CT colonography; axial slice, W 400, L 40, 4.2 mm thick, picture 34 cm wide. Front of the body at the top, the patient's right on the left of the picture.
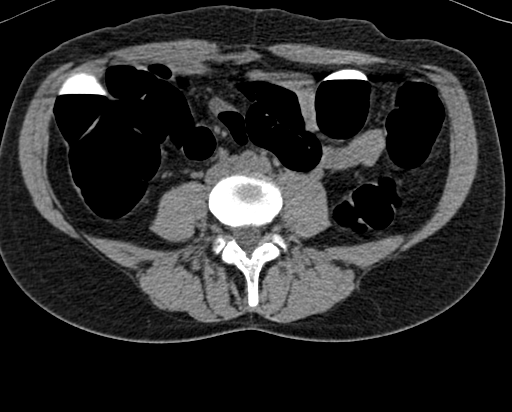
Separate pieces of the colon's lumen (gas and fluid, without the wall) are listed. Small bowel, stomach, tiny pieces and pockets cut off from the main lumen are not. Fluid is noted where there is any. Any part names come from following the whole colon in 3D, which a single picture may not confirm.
Boxes give (left top right bottom), outlines (x y x y ...) and points (x y), in pixels.
The fluid lies against the anterior wall of the bowel, so the patient is prone (lying on the front).
The slice lies about 1 cm above the top of the iliac crests. Colon lumen: 5 pieces.
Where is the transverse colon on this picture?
On the patient's left, (316 71 367 137), 3.3 cm wide, about 10% fluid, tagged (900 HU), up to 7 mm deep, fluid at (325 71 365 81); on the patient's left, (387 83 442 166), 3.0 cm wide.
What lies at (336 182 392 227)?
Descending colon, 2.0 cm wide.
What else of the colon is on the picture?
Upper cecum or lowest ascending colon, on the patient's right, (55 75 105 140), 2.9 cm wide, 35% of it is fluid, tagged bright, near 350 HU, up to 15 mm deep, fluid at (57 75 105 97).
Ascending colon near the cecum, on the patient's right, (71 100 164 216), 4.4 cm wide.